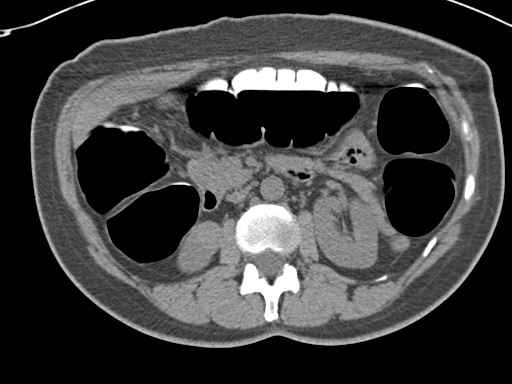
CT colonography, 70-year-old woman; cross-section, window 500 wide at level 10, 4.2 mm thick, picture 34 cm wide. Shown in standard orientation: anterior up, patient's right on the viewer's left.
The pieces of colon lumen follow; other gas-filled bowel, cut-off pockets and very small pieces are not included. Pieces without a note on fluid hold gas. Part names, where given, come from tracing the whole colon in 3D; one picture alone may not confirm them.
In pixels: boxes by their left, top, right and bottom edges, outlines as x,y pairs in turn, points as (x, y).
Patient prone (lying on the front): fluid settles along the anterior wall.
Level: about 10 cm above the iliac crests. Colon lumen: 5 pieces.
| Part | Side | Place | Width | Content |
| --- | --- | --- | --- | --- |
| transverse colon running into the right colic (hepatic) flexure | on the patient's right | outline (107,124,138,129,163,153,156,172,165,167,165,170,101,211,103,206,100,203,92,206,90,195,82,187,78,150) | 4.5 cm | about 5% fluid, tagged bright, near 210 HU, fluid at (l=103, t=124, r=139, b=134) |
| ascending colon near the right colic (hepatic) flexure | on the patient's right | (l=109, t=186, r=197, b=261) | 4.1 cm | gas |
| transverse colon | across the midline | (l=190, t=68, r=355, b=144) | 4.3 cm | 25% of it is fluid, contrast-tagged, about 470 HU, up to 19 mm deep, fluid at (l=200, t=68, r=352, b=96) |
| transverse colon | on the patient's left | (l=379, t=84, r=447, b=152) | 4.0 cm | a little fluid, tagged bright, near 250 HU, up to 4 mm deep, fluid at (l=405, t=84, r=423, b=89) |
| descending colon | on the patient's left | (l=385, t=160, r=452, b=235) | 3.6 cm | gas |